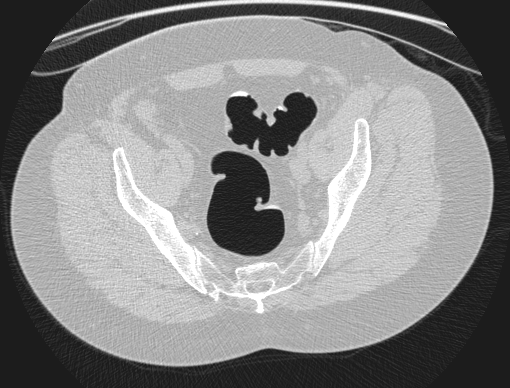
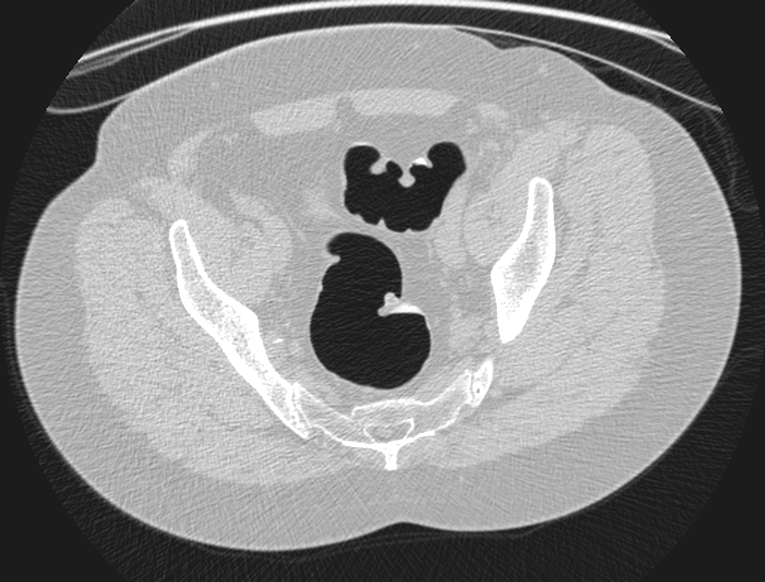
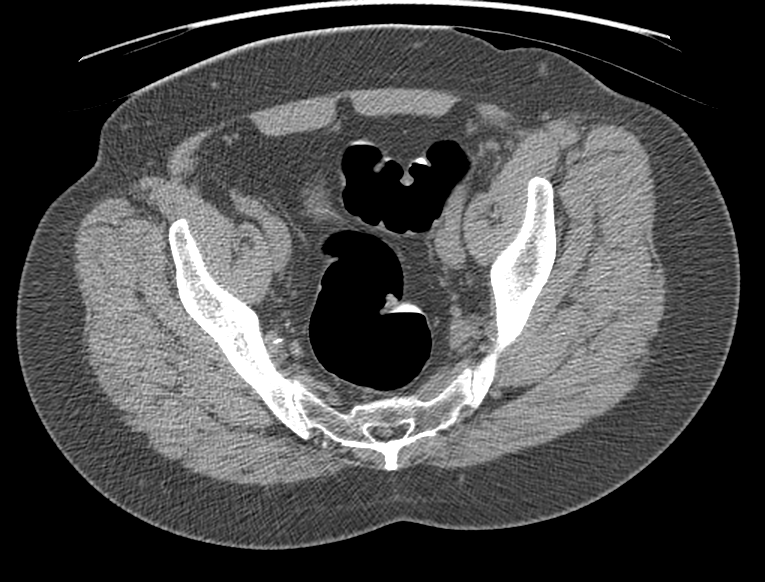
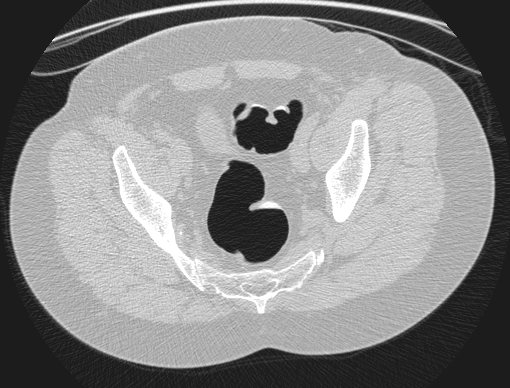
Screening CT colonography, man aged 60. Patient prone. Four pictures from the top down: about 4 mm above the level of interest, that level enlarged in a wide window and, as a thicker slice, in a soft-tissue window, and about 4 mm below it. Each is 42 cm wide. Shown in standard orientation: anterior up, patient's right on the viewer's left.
The slice lies about 10 cm below the top of the iliac crests.
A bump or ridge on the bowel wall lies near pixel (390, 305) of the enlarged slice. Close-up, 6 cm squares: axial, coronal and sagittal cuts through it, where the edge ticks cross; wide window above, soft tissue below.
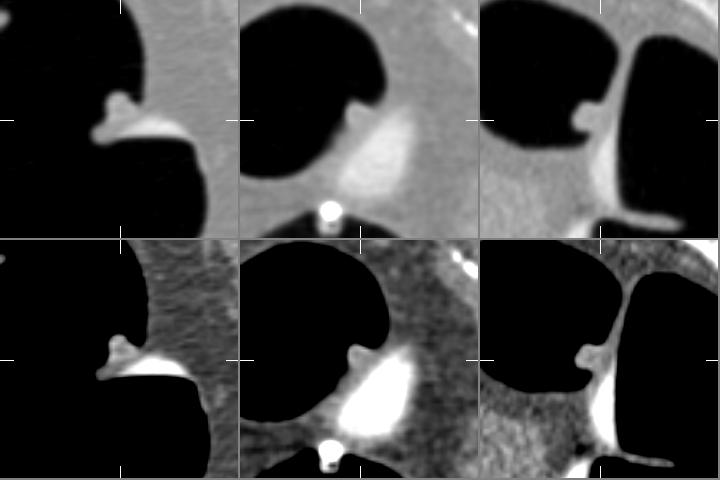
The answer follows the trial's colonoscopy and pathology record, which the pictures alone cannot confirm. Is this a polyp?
This is a polyp. Recorded size 8 mm, sigmoid colon.
Pathology: hyperplastic polyp.
Size from pathology. By the recorded size this matches C-RADS (2023) C2a (6 to 9 mm, fewer than three).